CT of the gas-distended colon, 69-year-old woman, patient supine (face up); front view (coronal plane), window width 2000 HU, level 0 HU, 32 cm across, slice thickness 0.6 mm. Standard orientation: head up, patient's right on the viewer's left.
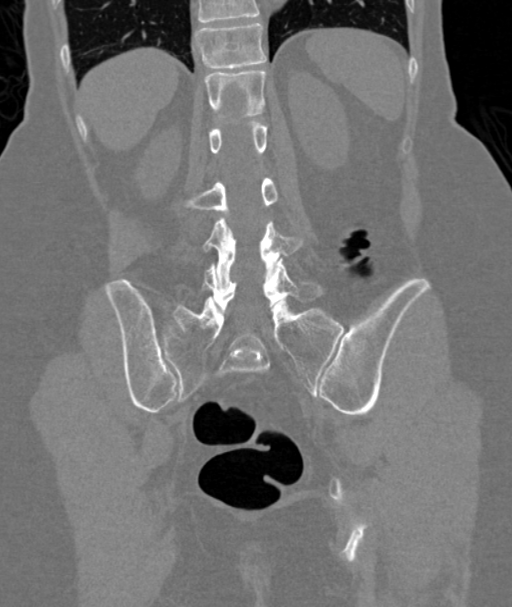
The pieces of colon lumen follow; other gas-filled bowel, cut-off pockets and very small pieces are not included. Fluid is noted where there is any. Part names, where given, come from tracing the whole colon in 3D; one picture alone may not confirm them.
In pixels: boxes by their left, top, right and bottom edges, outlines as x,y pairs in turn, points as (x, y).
Colon lumen: 3 pieces.
| Part | Side | Place | Width |
| --- | --- | --- | --- |
| upper rectum or lowest sigmoid colon | - | (l=194, t=402, r=254, b=443) | 2.2 cm |
| rectum near the sigmoid colon | near the midline | outline (264,433,288,438,297,448,302,464,299,477,291,483,280,482,266,473,262,475,263,482,278,490,275,501,248,509,227,504,204,491,199,475,211,458,236,449,267,452,270,444,257,441) | 3.3 cm |
| descending colon | on the patient's left | outline (359,231,365,232,365,235,363,237,368,242,368,245,366,247,359,247,357,250,359,254,353,256,352,258,348,258,347,252,344,248,348,246,347,241,353,236,353,233) | 0.8 cm |